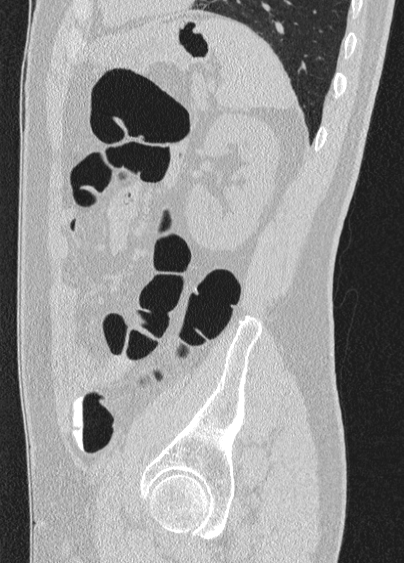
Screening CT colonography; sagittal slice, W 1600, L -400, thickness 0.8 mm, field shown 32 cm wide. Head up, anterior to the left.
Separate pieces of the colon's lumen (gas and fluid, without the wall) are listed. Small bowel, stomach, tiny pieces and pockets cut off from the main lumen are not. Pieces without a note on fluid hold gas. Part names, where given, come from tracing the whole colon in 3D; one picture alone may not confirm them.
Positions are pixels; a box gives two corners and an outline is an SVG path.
Position: prone (lying on the front), as the fluid layers on the anterior side.
The plane lies 7 cm left of the midline. Colon lumen: 3 pieces.
| Part | Place | Width | Content |
| --- | --- | --- | --- |
| sigmoid colon | x1=73 y1=393 x2=112 y2=451 | 3.0 cm | fluid fills about 25%, tagged bright, near 590 HU, up to 10 mm deep, fluid at x1=73 y1=396 x2=85 y2=449 |
| transverse colon | x1=90 y1=69 x2=188 y2=142 | 3.8 cm | gas |
| descending colon near the sigmoid colon | outline M215 270H226L233 275L240 289L238 299L235 304L229 305L230 316L218 334L208 338L193 327L204 340L198 344L188 343L181 338L180 333L184 326L189 298L192 294H199L198 286Z | 3.2 cm | gas |